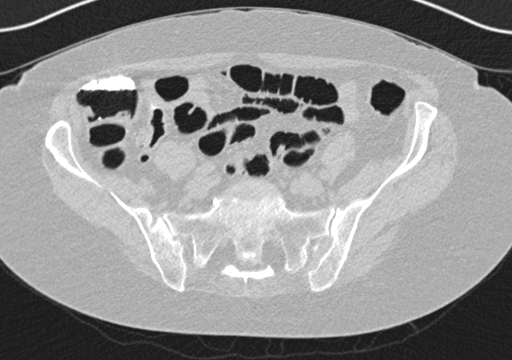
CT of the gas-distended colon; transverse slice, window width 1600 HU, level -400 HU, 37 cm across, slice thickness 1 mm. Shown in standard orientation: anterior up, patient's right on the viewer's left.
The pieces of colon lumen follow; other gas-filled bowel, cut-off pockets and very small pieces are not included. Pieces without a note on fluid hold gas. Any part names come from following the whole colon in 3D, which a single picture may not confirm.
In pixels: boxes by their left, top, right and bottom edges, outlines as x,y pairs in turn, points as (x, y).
The fluid lies against the anterior wall of the bowel, so the patient is prone.
Level: about 5 cm below the iliac crests. 4 separate pieces of colon lumen.
1. Cecum, on the patient's right: (l=77, t=76, r=135, b=120); 2.5 cm wide; about 35% fluid, contrast-tagged, about 1860 HU, up to 12 mm deep, fluid at (l=80, t=76, r=134, b=92).
2. Cecum, on the patient's right: (l=90, t=125, r=124, b=145); 1.4 cm wide.
3. Cecum-ascending junction, on the patient's right: (l=103, t=149, r=123, b=167); 1.2 cm wide.
4. Sigmoid colon, on the patient's left: (l=371, t=81, r=404, b=114); 2.0 cm wide.